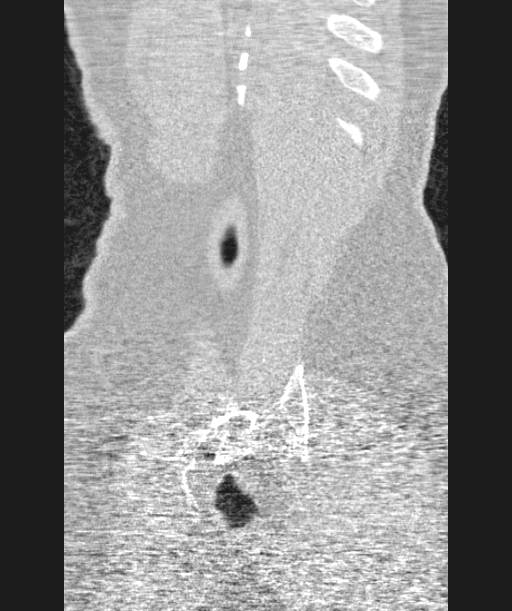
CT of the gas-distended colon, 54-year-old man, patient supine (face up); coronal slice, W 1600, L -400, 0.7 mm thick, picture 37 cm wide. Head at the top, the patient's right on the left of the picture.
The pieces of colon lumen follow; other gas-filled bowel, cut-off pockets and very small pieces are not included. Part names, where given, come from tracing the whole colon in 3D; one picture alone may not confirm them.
Pixels: a box is [left, top, right, bottom], an outline [x, y, x, y, ...], a point [x, y].
One piece of colon lumen.
1. Rectum, near the midline: outline [226, 480, 231, 483, 227, 483, 228, 486, 248, 486, 255, 501, 253, 519, 239, 529, 230, 529, 227, 521, 218, 519, 223, 514, 206, 499]; 2.5 cm wide; gas, with bright residue at its wall.